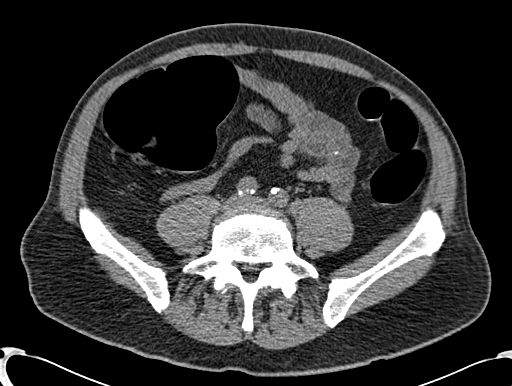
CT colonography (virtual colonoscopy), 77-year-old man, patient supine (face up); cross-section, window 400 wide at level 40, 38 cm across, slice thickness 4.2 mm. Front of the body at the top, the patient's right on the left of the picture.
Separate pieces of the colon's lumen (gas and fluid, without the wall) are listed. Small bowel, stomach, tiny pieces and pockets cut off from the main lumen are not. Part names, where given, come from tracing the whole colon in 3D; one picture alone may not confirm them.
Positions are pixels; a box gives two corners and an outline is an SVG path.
The slice lies about 2 cm below the top of the iliac crests. The open lumen of the colon shows in 4 places.
Colon, on the patient's right, at x1=104 y1=57 x2=237 y2=169: 5.5 cm wide, no fluid. Colon, on the patient's left, at x1=359 y1=88 x2=388 y2=117: 1.8 cm wide, gas only. Colon, on the patient's left, at x1=373 y1=152 x2=423 y2=201: 2.8 cm wide, gas only. Colon, on the patient's left, at x1=383 y1=102 x2=416 y2=149: 2.4 cm wide, filled with gas.